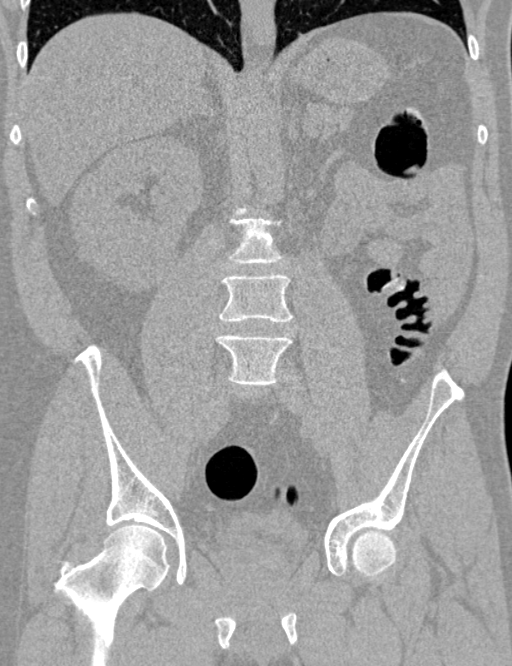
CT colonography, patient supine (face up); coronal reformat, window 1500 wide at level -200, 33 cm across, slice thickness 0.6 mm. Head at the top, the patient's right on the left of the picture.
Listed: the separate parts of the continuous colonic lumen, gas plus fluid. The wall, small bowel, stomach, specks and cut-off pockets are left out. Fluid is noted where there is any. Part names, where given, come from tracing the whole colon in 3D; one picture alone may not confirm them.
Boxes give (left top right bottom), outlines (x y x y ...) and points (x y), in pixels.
Colon lumen: 6 pieces.
Rectosigmoid region, near the midline, at (206 446 256 498): 3.1 cm wide. Descending colon, on the patient's left, at (368 269 389 291): 1.1 cm wide. Descending colon near the splenic flexure, on the patient's left, at (375 110 426 177): 2.8 cm wide, almost all gas. Descending colon, on the patient's left, at outline (408 280 410 283 418 283 417 289 411 294 412 298 425 298 425 301 421 304 421 309 424 311 421 314 422 318 420 320 424 325 427 325 425 331 421 331 417 328 409 329 402 327 404 324 416 323 421 317 415 313 410 313 402 318 398 318 396 316 398 309 403 309 407 306 408 302 405 298 400 299 393 306 389 306 388 304 388 299 392 295 404 291): 0.9 cm wide. Junction of the sigmoid and descending colon, on the patient's left, at (391 349 407 363): 0.7 cm wide. Junction of the sigmoid and descending colon, on the patient's left, at (396 336 418 346): 0.5 cm wide.